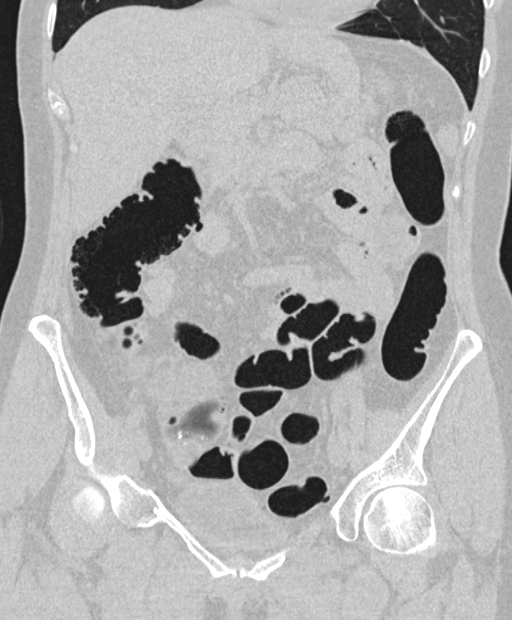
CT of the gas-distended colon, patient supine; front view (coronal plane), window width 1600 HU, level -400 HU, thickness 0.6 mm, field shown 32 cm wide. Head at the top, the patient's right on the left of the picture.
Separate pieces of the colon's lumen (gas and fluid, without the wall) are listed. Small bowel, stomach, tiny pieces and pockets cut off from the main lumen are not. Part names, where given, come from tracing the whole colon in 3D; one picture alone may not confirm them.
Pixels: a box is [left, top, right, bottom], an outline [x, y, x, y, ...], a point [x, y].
The open lumen of the colon shows in 8 places.
1. Ascending colon, on the patient's right: outline [168, 160, 193, 175, 201, 227, 185, 223, 189, 231, 176, 234, 177, 248, 159, 251, 152, 262, 134, 261, 137, 289, 123, 287, 114, 297, 122, 298, 119, 304, 139, 298, 141, 313, 107, 326, 100, 312, 90, 315, 82, 308, 80, 295, 89, 291, 77, 290, 73, 269, 80, 264, 71, 259, 73, 247, 105, 228, 104, 216, 127, 197, 152, 200, 144, 178]; 3.6 cm wide; filled with gas.
2. Cecum near the ascending colon, on the patient's right: outline [151, 366, 163, 370, 162, 374, 173, 378, 216, 378, 220, 382, 219, 385, 210, 385, 207, 388, 218, 391, 202, 392, 198, 399, 193, 400, 147, 400, 145, 392, 131, 391, 132, 384, 124, 379, 126, 374]; 1.8 cm wide; filled with fluid, not tagged, about 10 HU.
3. Cecum, on the patient's right: [177, 421, 217, 438]; 1.1 cm wide; part gas, part fluid.
4. Sigmoid colon, near the midline: [239, 441, 287, 488]; 2.5 cm wide; gas only.
5. Sigmoid colon, near the midline: outline [309, 478, 322, 480, 325, 484, 325, 491, 322, 497, 328, 497, 327, 500, 317, 501, 308, 509, 295, 515, 278, 514, 270, 508, 269, 497, 271, 494, 285, 487, 302, 489]; 1.8 cm wide; gas only.
6. Sigmoid colon, on the patient's left: [282, 414, 318, 442]; 1.7 cm wide; no fluid.
7. Sigmoid-descending junction, on the patient's left: outline [427, 254, 437, 257, 442, 266, 444, 301, 435, 314, 433, 326, 427, 329, 428, 335, 419, 341, 423, 346, 413, 347, 417, 354, 425, 356, 420, 369, 410, 378, 396, 378, 387, 372, 383, 363, 383, 339, 413, 265, 420, 256]; 2.6 cm wide; no fluid.
8. Descending colon near the splenic flexure, on the patient's left: [386, 111, 443, 223]; 3.1 cm wide; filled with gas.